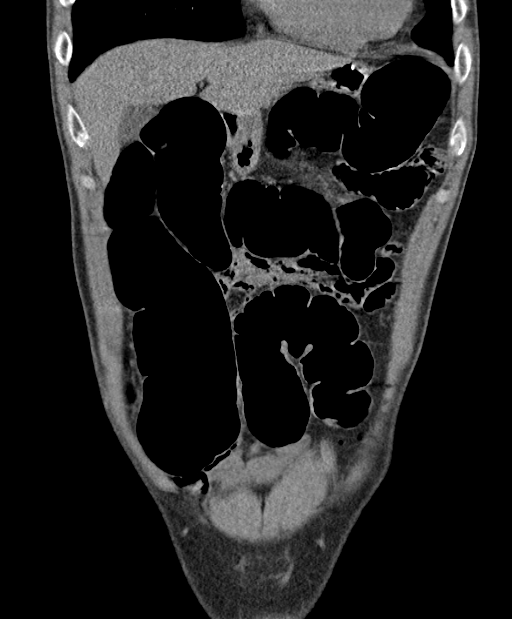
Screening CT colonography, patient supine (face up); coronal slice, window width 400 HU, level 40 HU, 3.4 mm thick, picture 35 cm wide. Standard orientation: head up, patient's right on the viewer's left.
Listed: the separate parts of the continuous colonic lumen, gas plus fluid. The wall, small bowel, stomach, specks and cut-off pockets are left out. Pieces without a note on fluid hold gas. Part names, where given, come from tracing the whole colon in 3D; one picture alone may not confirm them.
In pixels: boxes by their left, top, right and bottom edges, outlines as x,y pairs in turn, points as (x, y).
7 separate pieces of colon lumen.
1. Ascending colon near the right colic (hepatic) flexure, on the patient's right: (l=106, t=144, r=153, b=223); 3.0 cm wide.
2. Ascending colon near the cecum, on the patient's right: (l=110, t=217, r=238, b=474); 6.4 cm wide.
3. Transverse colon running into the right colic (hepatic) flexure, on the patient's right: outline (182,99,208,103,224,128,224,142,217,157,221,176,218,219,230,256,223,268,212,267,195,256,164,219,160,209,164,182,159,155,170,144,164,139,151,147,142,138,143,130,162,110); 4.1 cm wide.
4. Transverse colon, near the midline: (l=226, t=182, r=336, b=260); 3.8 cm wide.
5. Sigmoid colon, on the patient's left: (l=235, t=287, r=371, b=444); 4.2 cm wide.
6. Splenic flexure running into the transverse colon, on the patient's left: outline (412,62,425,63,444,75,447,93,413,152,395,165,382,169,354,166,343,152,346,134,342,128,338,145,332,149,320,148,316,143,306,145,290,126,284,131,293,145,275,147,271,116,285,97,306,89,316,100,328,94,347,97,356,108,356,128,361,129,361,110,370,120,377,119,362,101,371,76,386,67); 4.6 cm wide.
7. Transverse colon, on the patient's left: (l=339, t=201, r=389, b=279); 2.8 cm wide.